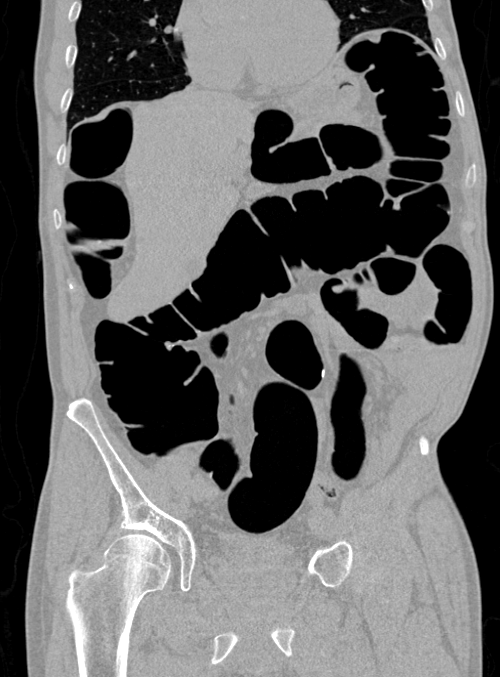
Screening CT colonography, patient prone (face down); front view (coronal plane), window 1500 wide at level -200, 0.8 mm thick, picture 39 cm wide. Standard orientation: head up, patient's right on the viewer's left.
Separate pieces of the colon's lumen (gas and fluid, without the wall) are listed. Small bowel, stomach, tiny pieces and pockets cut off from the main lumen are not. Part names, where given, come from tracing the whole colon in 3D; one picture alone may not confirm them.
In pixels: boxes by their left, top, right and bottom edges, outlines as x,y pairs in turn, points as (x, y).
The open lumen of the colon shows in 12 places.
1. Colon, on the patient's right: (l=64, t=181, r=129, b=243); 4.3 cm wide; gas-filled, no fluid.
2. Colon, on the patient's right: (l=70, t=109, r=131, b=177); 4.0 cm wide; gas only.
3. Colon, on the patient's right: (l=75, t=254, r=110, b=297); 2.1 cm wide; no fluid.
4. Colon, on the patient's right: (l=95, t=305, r=217, b=455); 5.7 cm wide; gas-filled, no fluid.
5. Colon, on the patient's right: (l=98, t=247, r=121, b=258); 0.7 cm wide; gas only.
6. Colon, across the midline: outline (354,176,378,183,382,192,378,206,381,208,390,200,395,211,401,209,405,197,432,184,441,185,448,201,447,206,441,207,448,216,446,225,417,256,396,253,386,243,378,254,332,273,312,268,302,258,300,265,288,266,281,254,289,288,269,297,261,292,256,306,208,330,195,327,173,303,186,290,202,301,192,283,204,272,211,249,237,211,245,211,268,237,251,209,254,203,266,197,279,197,296,212,295,194,320,191,327,200,328,187); 5.5 cm wide; no fluid.
7. Colon, on the patient's right: outline (219,439,229,443,237,458,237,468,225,489,222,489,214,479,213,470,207,471,200,465,201,457,206,448,210,443); 2.4 cm wide; gas-filled, no fluid.
8. Colon, near the midline: (l=228, t=383, r=317, b=532); 5.0 cm wide; filled with gas.
9. Colon, on the patient's left: (l=266, t=321, r=322, b=389); 3.8 cm wide; no fluid.
10. Colon, on the patient's left: outline (387,32,410,37,413,44,423,48,415,54,429,54,441,74,443,84,430,88,445,93,447,115,437,117,450,124,444,135,427,135,448,144,448,153,442,158,396,155,383,125,387,115,378,109,377,96,385,90,372,90,365,77,375,65,371,63,356,71,347,64,346,55,354,45,363,41,378,44); 4.2 cm wide; gas only.
11. Colon, on the patient's left: outline (390,179,417,182,421,183,422,185,413,188,410,191,399,194,397,196,393,196,388,192,386,186,387,181); 1.2 cm wide; gas-filled, no fluid.
12. Colon, on the patient's left: (l=390, t=161, r=441, b=181); 1.5 cm wide; gas only.